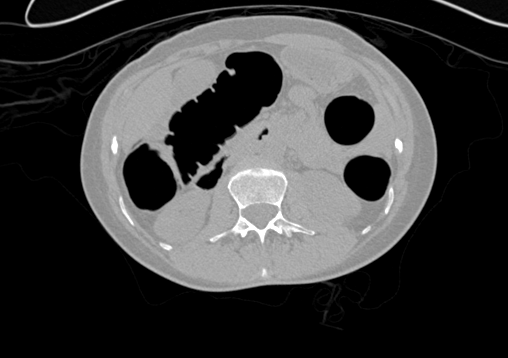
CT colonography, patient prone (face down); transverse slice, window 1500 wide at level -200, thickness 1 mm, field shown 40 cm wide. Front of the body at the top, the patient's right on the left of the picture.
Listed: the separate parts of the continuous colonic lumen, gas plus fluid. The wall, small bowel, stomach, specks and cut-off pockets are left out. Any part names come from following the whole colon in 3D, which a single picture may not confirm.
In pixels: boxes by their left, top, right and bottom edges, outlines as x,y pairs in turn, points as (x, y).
The slice lies about 8 cm above the iliac crests. 4 separate pieces of colon lumen.
1. Ascending colon near the right colic (hepatic) flexure, on the patient's right: (l=123, t=144, r=175, b=209); 3.6 cm wide; no fluid.
2. Transverse colon running into the right colic (hepatic) flexure, on the patient's right: outline (249,52,269,55,280,69,281,84,276,97,269,105,262,105,246,123,235,123,233,133,216,144,217,151,205,164,195,161,195,173,187,172,190,179,185,183,174,147,165,142,175,134,170,130,170,121,189,101,197,103,197,97,206,90,214,93,213,85,223,71,230,76,236,74,233,67,226,66,231,54); 3.7 cm wide; no fluid.
3. Transverse colon, on the patient's left: (l=325, t=96, r=373, b=144); 3.6 cm wide; filled with gas.
4. Descending colon, on the patient's left: (l=344, t=156, r=389, b=200); 3.1 cm wide; filled with gas.